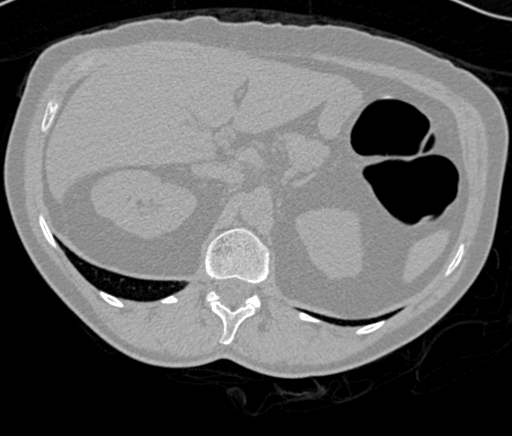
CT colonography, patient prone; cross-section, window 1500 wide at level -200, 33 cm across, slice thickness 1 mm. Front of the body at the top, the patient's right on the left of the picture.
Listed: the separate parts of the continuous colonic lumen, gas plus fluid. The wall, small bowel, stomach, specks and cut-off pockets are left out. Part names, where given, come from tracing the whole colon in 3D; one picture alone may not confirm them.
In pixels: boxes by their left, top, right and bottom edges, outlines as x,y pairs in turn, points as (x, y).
Height: about 12 cm above the top of the iliac crests. Colon lumen: 2 pieces.
| Part | Side | Place | Width | Content |
| --- | --- | --- | --- | --- |
| transverse colon near the splenic flexure | on the patient's left | (l=351, t=100, r=428, b=154) | 3.5 cm | filled with gas |
| descending colon running into the splenic flexure | on the patient's left | (l=363, t=155, r=457, b=223) | 3.7 cm | no fluid |
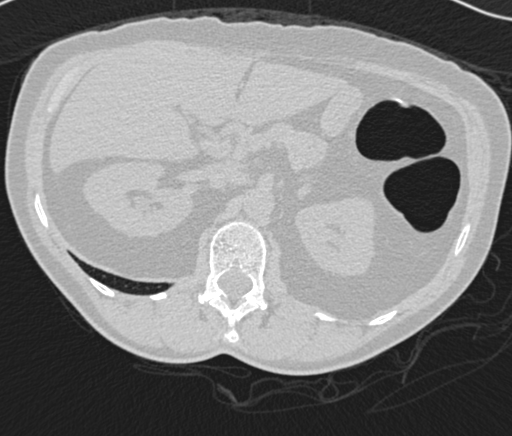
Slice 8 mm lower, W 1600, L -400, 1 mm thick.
2 separate pieces of colon lumen.
| Part | Side | Place | Width | Content |
| --- | --- | --- | --- | --- |
| transverse colon near the splenic flexure | on the patient's left | (l=356, t=101, r=444, b=159) | 3.6 cm | gas-filled, no fluid |
| descending colon near the splenic flexure | on the patient's left | (l=384, t=157, r=459, b=231) | 3.9 cm | gas-filled, no fluid |
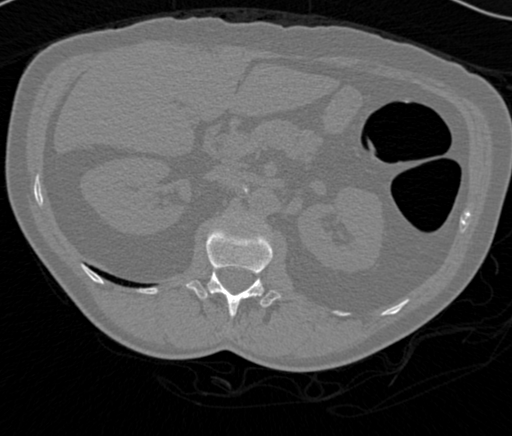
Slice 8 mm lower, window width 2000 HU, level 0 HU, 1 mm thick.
The open lumen of the colon shows in 2 places.
| Part | Side | Place | Width | Content |
| --- | --- | --- | --- | --- |
| transverse colon near the splenic flexure | on the patient's left | (l=362, t=102, r=450, b=162) | 3.6 cm | gas-filled, no fluid |
| descending colon | on the patient's left | (l=391, t=159, r=460, b=231) | 3.7 cm | filled with gas |